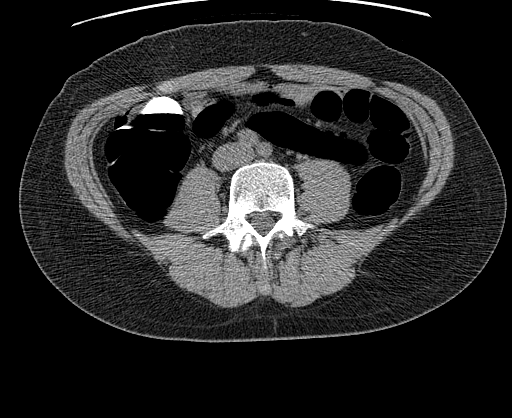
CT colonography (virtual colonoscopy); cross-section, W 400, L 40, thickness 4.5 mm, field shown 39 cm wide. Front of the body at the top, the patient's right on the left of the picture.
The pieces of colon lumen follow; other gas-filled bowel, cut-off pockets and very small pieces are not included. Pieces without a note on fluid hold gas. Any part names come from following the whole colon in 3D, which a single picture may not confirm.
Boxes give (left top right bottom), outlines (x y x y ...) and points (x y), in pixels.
Position: prone, as the fluid layers on the anterior side.
Height: about 1 cm above the top of the iliac crests. The open lumen of the colon shows in 3 places.
1. Colonic loop, on the patient's right: outline (157 98 171 99 178 105 182 126 141 128 152 134 183 135 189 143 188 155 179 169 164 167 170 175 177 176 170 202 164 207 135 208 127 204 110 175 111 170 122 169 117 161 124 153 110 159 107 144 121 127 133 129 146 107); 3.8 cm wide; about 10% fluid, tagged (1280 HU), up to 14 mm deep, fluid at (143 98 181 115).
2. Colonic loop, on the patient's right: (143 212 162 218); 0.4 cm wide.
3. Colonic loop, on the patient's left: (354 167 399 213); 2.8 cm wide.
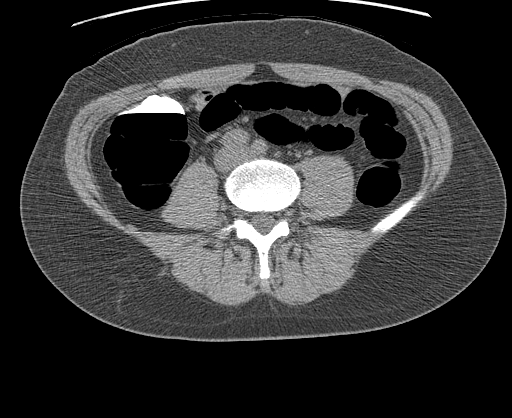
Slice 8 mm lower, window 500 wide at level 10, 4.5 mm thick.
The open lumen of the colon shows in 3 places.
1. Colonic loop, on the patient's right: (104 96 187 183); 3.9 cm wide; about 15% fluid, tagged bright, near 1140 HU, up to 15 mm deep, fluid at (122 96 183 115).
2. Colonic loop, on the patient's right: (125 188 169 207); 1.5 cm wide.
3. Colonic loop, on the patient's left: (357 168 399 204); 2.6 cm wide.
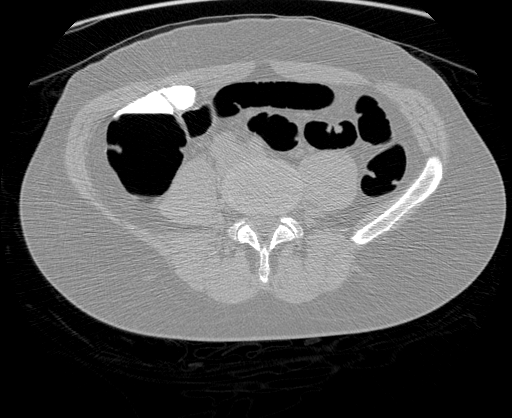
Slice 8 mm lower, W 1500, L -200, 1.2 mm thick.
Colon lumen: 2 pieces.
1. Colonic loop, on the patient's right: (107 86 185 195); 4.5 cm wide; about 15% fluid, tagged (1160 HU), up to 26 mm deep, fluid at (114 86 172 119).
2. Colonic loop, on the patient's left: outline (395 145 401 147 405 157 402 175 399 179 394 178 390 181 390 184 395 186 393 189 381 194 368 195 361 187 362 179 366 175 372 178 377 177 375 172 368 168 369 162); 2.2 cm wide.